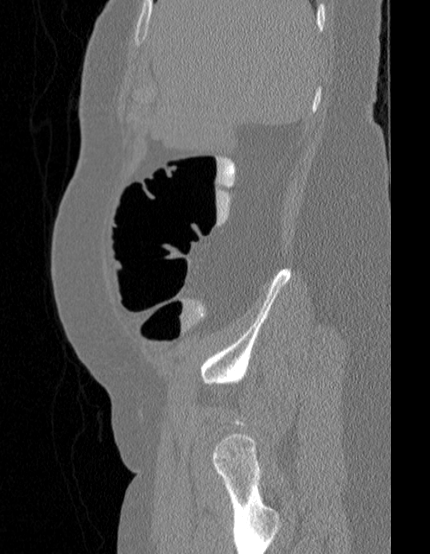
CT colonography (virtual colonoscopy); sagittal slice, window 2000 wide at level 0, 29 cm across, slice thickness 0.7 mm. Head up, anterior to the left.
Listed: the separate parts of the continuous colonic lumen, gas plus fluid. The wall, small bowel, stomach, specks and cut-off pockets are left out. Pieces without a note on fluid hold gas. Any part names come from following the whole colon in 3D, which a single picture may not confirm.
Boxes give (left top right bottom), outlines (x y x y ...) and points (x y), in pixels.
Position: supine (face up), as the fluid layers on the back side.
The plane lies 11 cm right of the midline. Colon lumen: 2 pieces.
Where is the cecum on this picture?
(141 299 207 339), 2.3 cm wide, fluid fills about 45%, tagged bright, near 240 HU, up to 21 mm deep, fluid at (177 299 207 338).
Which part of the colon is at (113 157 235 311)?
Ascending colon near the cecum, 4.0 cm wide, 10% of it is fluid, contrast-tagged, about 460 HU, up to 16 mm deep, fluid at (213 157 235 224).